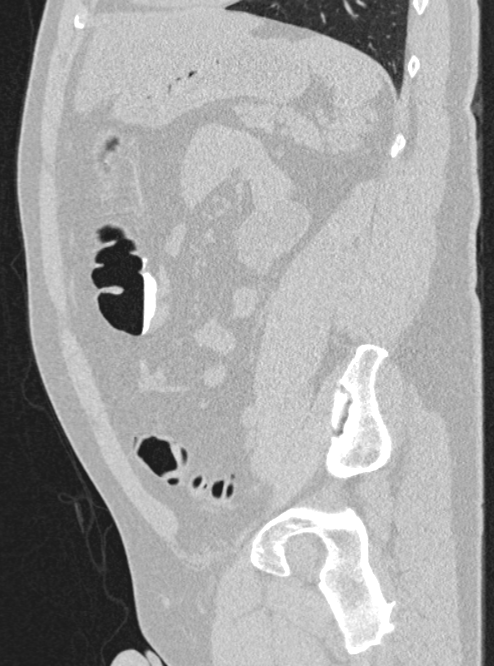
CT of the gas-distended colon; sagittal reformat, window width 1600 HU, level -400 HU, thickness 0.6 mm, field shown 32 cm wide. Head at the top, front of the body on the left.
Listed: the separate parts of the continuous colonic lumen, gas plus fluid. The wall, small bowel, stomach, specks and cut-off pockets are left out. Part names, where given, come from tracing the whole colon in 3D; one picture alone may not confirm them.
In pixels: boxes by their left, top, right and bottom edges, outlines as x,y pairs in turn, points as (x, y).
The fluid lies against the back wall of the bowel, so the patient is supine (lying on the back).
The plane lies 5 cm left of the midline. 2 separate pieces of colon lumen.
| Part | Place | Width | Content |
| --- | --- | --- | --- |
| transverse colon | outline (105,228,117,229,124,239,130,240,133,248,128,253,145,260,144,266,137,271,145,270,156,284,153,314,148,327,138,335,113,326,100,309,98,298,101,293,119,295,125,289,119,284,98,287,92,277,94,269,104,266,103,262,96,261,97,255,118,241,116,238,103,241,100,230) | 2.5 cm | 15% of it is fluid, tagged bright, near 720 HU, up to 12 mm deep, fluid at (l=138, t=270, r=156, b=331) |
| sigmoid colon | outline (151,437,154,437,158,441,166,442,175,461,174,468,164,471,160,475,158,475,138,453,140,446,145,439) | 1.7 cm | gas only |